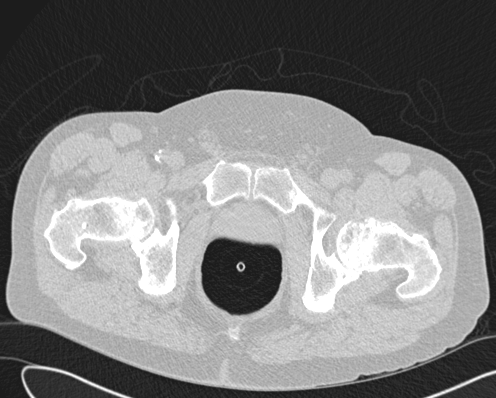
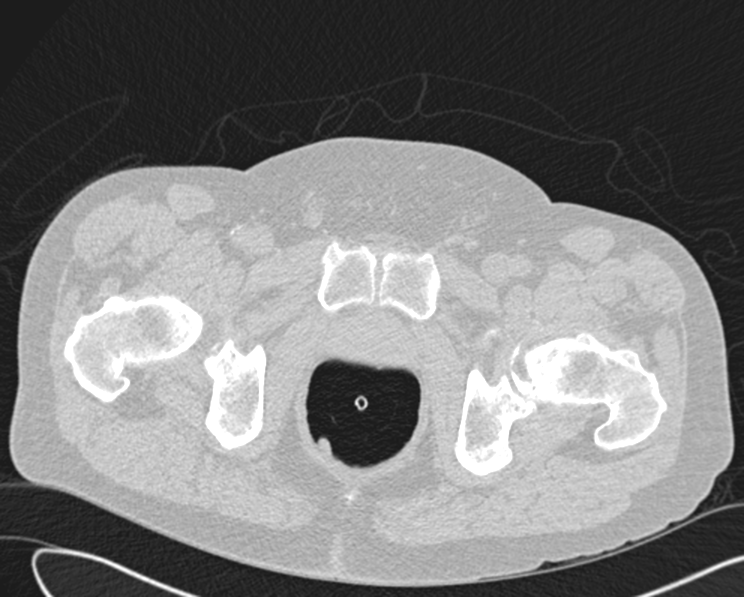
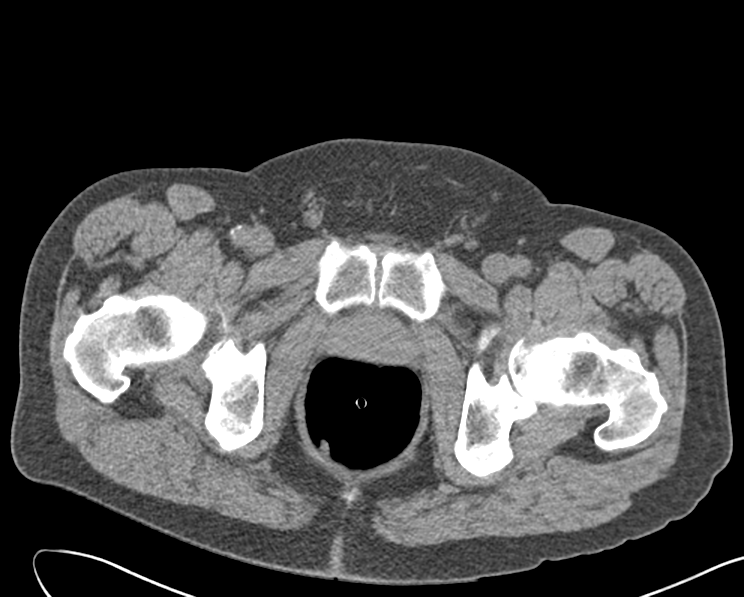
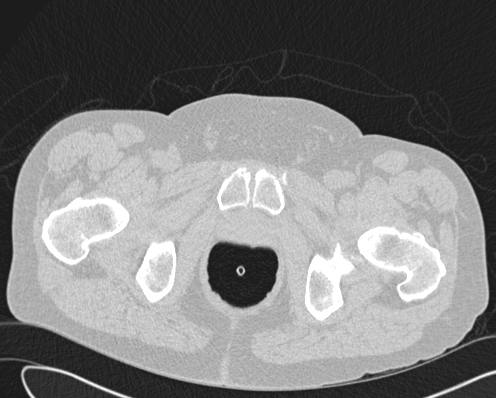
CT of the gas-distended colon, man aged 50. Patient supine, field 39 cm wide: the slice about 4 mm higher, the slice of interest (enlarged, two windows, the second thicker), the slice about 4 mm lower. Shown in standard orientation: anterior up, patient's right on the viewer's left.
The slice lies about 17 cm below the top of the iliac crests.
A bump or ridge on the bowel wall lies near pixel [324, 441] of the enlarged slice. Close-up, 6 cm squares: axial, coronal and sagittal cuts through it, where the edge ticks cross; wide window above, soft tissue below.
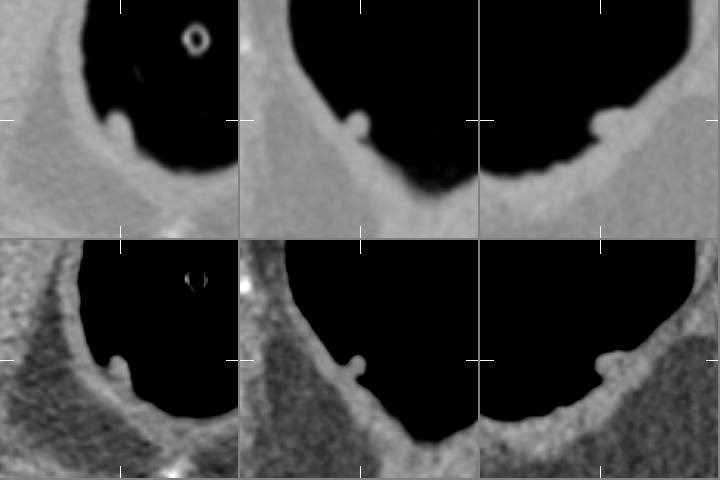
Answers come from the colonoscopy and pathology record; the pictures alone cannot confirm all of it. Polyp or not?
This is a polyp. Recorded size 8 mm, rectum.
Tissue type on record: tubular adenoma.
The size was measured at colonoscopy. One or two polyps of 6 to 9 mm fall in C-RADS (2023) category C2a.